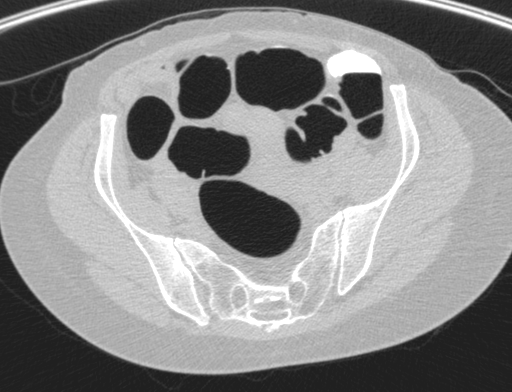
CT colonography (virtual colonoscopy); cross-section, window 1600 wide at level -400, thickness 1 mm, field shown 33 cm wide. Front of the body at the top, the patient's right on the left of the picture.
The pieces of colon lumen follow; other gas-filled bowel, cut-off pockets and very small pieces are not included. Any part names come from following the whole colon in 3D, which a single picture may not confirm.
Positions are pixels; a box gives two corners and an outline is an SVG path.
Position: prone, as the fluid layers on the anterior side.
Level: about 5 cm below the iliac crests. Colon lumen: 8 pieces.
Sigmoid colon, on the patient's right, at x1=128 y1=97 x2=173 y2=158: 2.7 cm wide, no fluid. Sigmoid colon, on the patient's right, at x1=169 y1=127 x2=248 y2=177: 2.7 cm wide, filled with gas. Transverse colon, on the patient's right, at x1=179 y1=56 x2=229 y2=117: 3.1 cm wide, no fluid. Sigmoid colon, near the midline, at x1=200 y1=181 x2=298 y2=256: 3.9 cm wide, gas only. Transverse colon, near the midline, at x1=236 y1=49 x2=323 y2=110: 3.8 cm wide, no fluid. Sigmoid colon, on the patient's left, at outline M312 105L322 106L343 119L345 126L332 136L328 151L319 148L317 151L319 154L316 156L311 155L309 158L297 159L288 150L287 133L289 130H293L302 142L306 141L305 131L296 120L299 117H305L308 114L305 109Z: 2.2 cm wide, gas only. Junction of the sigmoid and descending colon, on the patient's left, at x1=340 y1=50 x2=381 y2=117: 2.5 cm wide, fluid fills about 35%, tagged (860 HU), up to 17 mm deep, fluid at x1=342 y1=50 x2=381 y2=76. Junction of the sigmoid and descending colon, on the patient's left, at x1=358 y1=115 x2=381 y2=136: 1.1 cm wide, gas only.